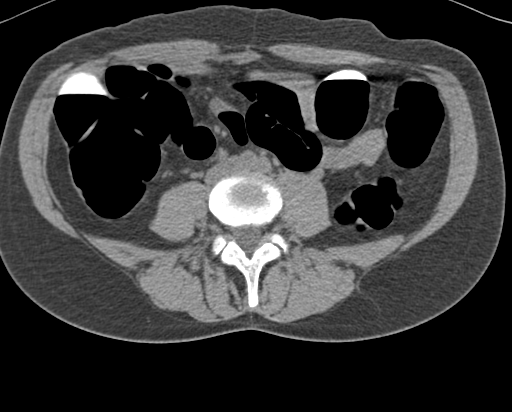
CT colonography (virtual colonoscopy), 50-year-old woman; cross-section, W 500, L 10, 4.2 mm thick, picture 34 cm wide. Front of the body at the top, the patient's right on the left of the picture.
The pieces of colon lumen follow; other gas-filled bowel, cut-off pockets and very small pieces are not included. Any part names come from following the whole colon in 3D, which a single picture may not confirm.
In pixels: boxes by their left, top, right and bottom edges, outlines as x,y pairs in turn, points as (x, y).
Position: prone (lying on the front), as the fluid layers on the anterior side.
Level: about 1 cm above the iliac crests. 5 separate pieces of colon lumen.
1. Ascending colon near the cecum, on the patient's right: outline (77,74,97,79,106,91,107,104,123,100,143,102,166,130,159,141,136,125,130,127,137,136,157,145,158,163,150,177,139,178,143,188,139,197,116,216,101,214,88,203,84,189,75,180,71,159,72,152,89,139,107,109,102,109,71,141,57,120,58,89,65,79); 4.3 cm wide; fluid fills about 10%, tagged bright, near 350 HU, up to 16 mm deep, fluid at (l=57, t=74, r=106, b=97).
2. Transverse colon, on the patient's left: (l=316, t=71, r=367, b=137); 3.3 cm wide; fluid fills about 10%, tagged (890 HU), up to 7 mm deep, fluid at (l=326, t=71, r=364, b=81).
3. Descending colon, on the patient's left: (l=338, t=205, r=354, b=220); 0.7 cm wide; gas-filled, no fluid.
4. Descending colon, on the patient's left: (l=354, t=181, r=396, b=227); 2.1 cm wide; gas-filled, no fluid.
5. Transverse colon, on the patient's left: (l=387, t=83, r=442, b=165); 2.9 cm wide; no fluid.
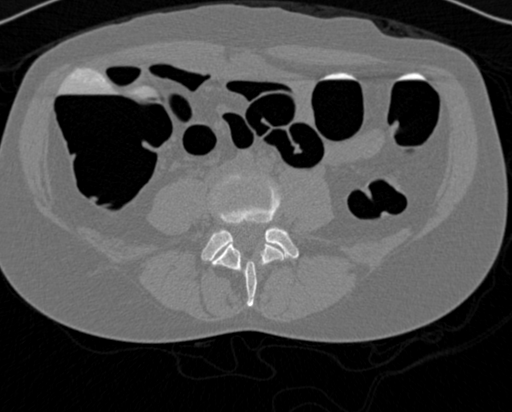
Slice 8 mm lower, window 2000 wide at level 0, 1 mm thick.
The open lumen of the colon shows in 5 places.
1. Ascending colon near the cecum, on the patient's right: outline (84,68,101,72,124,98,139,105,160,105,171,124,169,136,158,146,145,139,140,141,144,149,156,155,152,172,137,192,117,208,111,208,111,202,99,204,96,195,87,196,79,189,74,169,77,155,70,152,57,119,57,89,70,72); 4.9 cm wide; 10% of it is fluid, tagged bright, near 350 HU, up to 20 mm deep, fluid at (l=56, t=68, r=119, b=97).
2. Cecum-ascending junction, on the patient's right: (l=130, t=86, r=157, b=101); 0.9 cm wide; filled with fluid, tagged bright, near 240 HU.
3. Transverse colon, on the patient's left: (l=312, t=72, r=362, b=140); 3.3 cm wide; 5% of it is fluid, contrast-tagged, about 790 HU, up to 6 mm deep, fluid at (l=323, t=72, r=353, b=80).
4. Descending colon, on the patient's left: outline (380,180,405,198,404,208,397,213,384,209,375,217,359,217,354,214,348,204,351,193,358,190,372,201,373,196,369,186,373,182); 1.6 cm wide; gas-filled, no fluid.
5. Transverse colon, on the patient's left: (l=388, t=72, r=438, b=145); 3.0 cm wide; about 5% fluid, tagged (800 HU), up to 7 mm deep, fluid at (l=399, t=72, r=424, b=81).
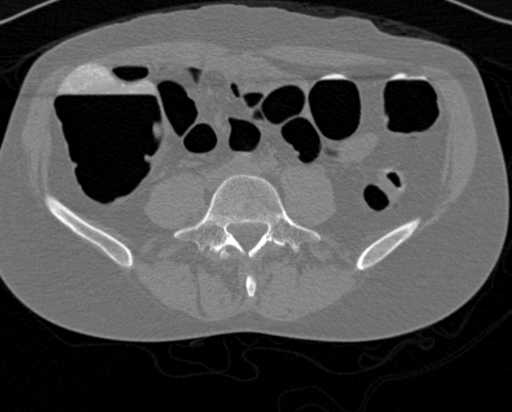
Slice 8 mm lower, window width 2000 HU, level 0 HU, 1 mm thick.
4 separate pieces of colon lumen.
1. Ascending colon near the cecum, on the patient's right: (l=55, t=64, r=159, b=202); 5.8 cm wide; 20% of it is fluid, contrast-tagged, about 350 HU, up to 22 mm deep, fluid at (l=56, t=64, r=154, b=96).
2. Transverse colon, on the patient's left: (l=309, t=74, r=359, b=139); 3.2 cm wide; 5% of it is fluid, tagged bright, near 730 HU, up to 5 mm deep, fluid at (l=323, t=74, r=344, b=80).
3. Descending colon, on the patient's left: (l=364, t=185, r=387, b=209); 1.2 cm wide; no fluid.
4. Transverse colon, on the patient's left: (l=384, t=74, r=438, b=132); 3.3 cm wide; 5% of it is fluid, contrast-tagged, about 590 HU, up to 5 mm deep, fluid at (l=392, t=74, r=415, b=80).